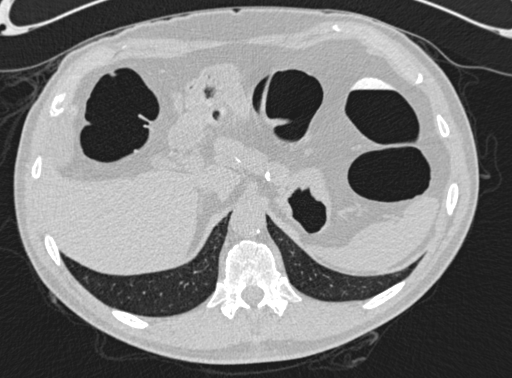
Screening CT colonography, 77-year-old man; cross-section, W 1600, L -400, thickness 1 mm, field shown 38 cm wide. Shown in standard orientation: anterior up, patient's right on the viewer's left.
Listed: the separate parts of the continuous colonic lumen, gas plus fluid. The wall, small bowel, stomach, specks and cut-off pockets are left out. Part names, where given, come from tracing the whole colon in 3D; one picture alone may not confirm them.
Pixels: a box is [left, top, right, bottom], an outline [x, y, x, y, ...], a point [x, y].
Position: prone (face down), as the fluid layers on the front side.
The slice lies about 19 cm above the top of the iliac crests. The open lumen of the colon shows in 5 places.
1. Colonic loop, on the patient's right: [81, 68, 158, 161]; 3.8 cm wide; gas only.
2. Colonic loop, near the midline: [253, 78, 266, 110]; 0.6 cm wide; gas only.
3. Colonic loop, on the patient's left: [266, 70, 322, 139]; 3.6 cm wide; no fluid.
4. Colonic loop, on the patient's left: [345, 78, 418, 143]; 4.0 cm wide; about 10% fluid, contrast-tagged, about 380 HU, up to 10 mm deep, fluid at [352, 78, 393, 90].
5. Colonic loop, on the patient's left: [348, 147, 429, 201]; 3.9 cm wide; no fluid.
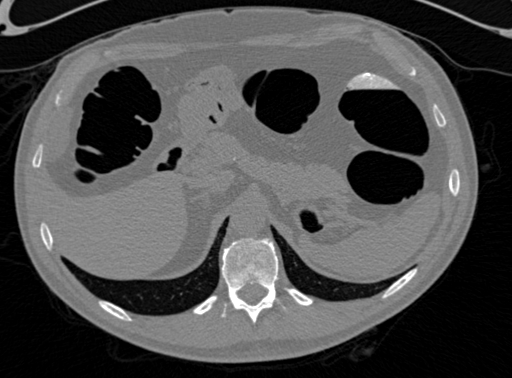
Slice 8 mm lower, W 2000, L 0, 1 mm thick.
Colon lumen: 5 pieces.
1. Colonic loop, on the patient's right: [76, 66, 160, 172]; 3.9 cm wide; gas-filled, no fluid.
2. Colonic loop, on the patient's right: [76, 171, 93, 181]; 0.7 cm wide; gas only.
3. Colonic loop, near the midline: [243, 69, 318, 133]; 4.1 cm wide; filled with gas.
4. Colonic loop, on the patient's left: [339, 72, 428, 154]; 4.4 cm wide; about 15% fluid, contrast-tagged, about 430 HU, up to 15 mm deep, fluid at [346, 72, 399, 91].
5. Colonic loop, on the patient's left: [347, 151, 422, 203]; 3.7 cm wide; gas-filled, no fluid.
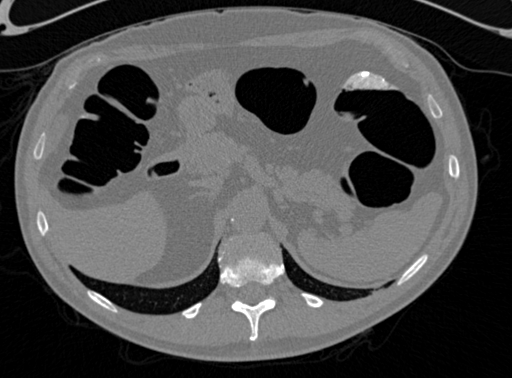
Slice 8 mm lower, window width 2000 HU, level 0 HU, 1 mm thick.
6 separate pieces of colon lumen.
1. Colonic loop, on the patient's right: outline [65, 178, 83, 185, 89, 188, 90, 190, 83, 192, 69, 192, 64, 189, 62, 190, 59, 186, 59, 183, 61, 180]; 0.9 cm wide; gas-filled, no fluid.
2. Colonic loop, on the patient's right: outline [93, 95, 136, 124, 143, 125, 148, 134, 145, 144, 133, 141, 140, 148, 133, 149, 140, 155, 135, 166, 124, 172, 117, 168, 116, 175, 102, 185, 67, 174, 62, 169, 68, 160, 80, 161, 70, 152, 78, 121, 100, 118, 84, 107]; 3.9 cm wide; gas only.
3. Colonic loop, on the patient's right: outline [122, 65, 140, 69, 155, 86, 157, 98, 147, 96, 145, 99, 146, 104, 155, 108, 151, 117, 147, 119, 138, 117, 115, 97, 99, 91, 98, 85, 102, 77, 110, 70]; 2.8 cm wide; no fluid.
4. Colonic loop, near the midline: [236, 68, 315, 133]; 4.2 cm wide; gas-filled, no fluid.
5. Colonic loop, on the patient's left: outline [362, 71, 379, 75, 395, 86, 427, 120, 434, 152, 424, 166, 408, 163, 370, 142, 358, 127, 366, 114, 355, 117, 357, 114, 349, 110, 335, 109, 342, 85, 351, 75]; 4.2 cm wide; about 15% fluid, tagged (420 HU), up to 16 mm deep, fluid at [341, 71, 397, 91].
6. Colonic loop, on the patient's left: [349, 152, 412, 206]; 3.6 cm wide; gas-filled, no fluid.